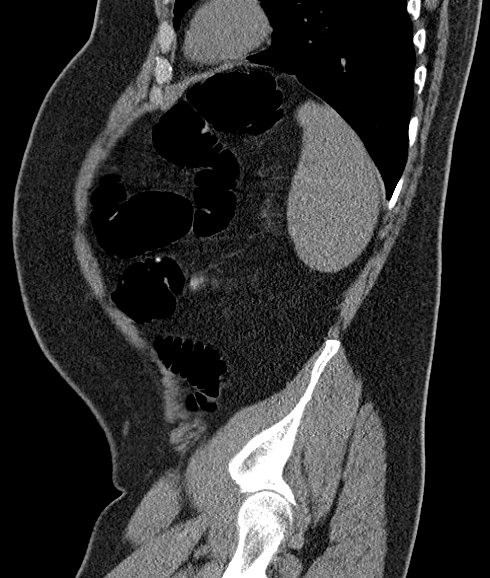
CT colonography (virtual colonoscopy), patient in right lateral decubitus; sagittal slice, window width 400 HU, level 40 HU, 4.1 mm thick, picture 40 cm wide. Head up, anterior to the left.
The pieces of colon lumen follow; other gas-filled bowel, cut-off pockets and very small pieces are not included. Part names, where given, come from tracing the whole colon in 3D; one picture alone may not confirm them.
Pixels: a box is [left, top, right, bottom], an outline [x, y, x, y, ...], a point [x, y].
The plane lies 9 cm left of the midline. The open lumen of the colon shows in 6 places.
| Part | Place | Width | Content |
| --- | --- | --- | --- |
| transverse colon | [92, 183, 192, 256] | 4.2 cm | gas-filled, no fluid |
| descending colon | [113, 261, 182, 321] | 3.3 cm | filled with gas |
| transverse colon | outline [176, 106, 190, 110, 203, 122, 199, 135, 208, 134, 207, 137, 215, 141, 208, 150, 218, 146, 214, 155, 228, 155, 235, 168, 232, 184, 226, 188, 233, 198, 230, 217, 224, 226, 207, 234, 195, 230, 196, 214, 213, 213, 198, 203, 195, 192, 201, 186, 198, 177, 215, 167, 181, 165, 170, 160, 170, 154, 163, 156, 154, 145, 154, 129] | 3.5 cm | gas only |
| sigmoid-descending junction | [161, 339, 170, 354] | 0.5 cm | filled with gas |
| sigmoid colon near the descending colon | outline [176, 339, 180, 341, 179, 351, 183, 344, 188, 342, 191, 344, 191, 353, 194, 351, 195, 345, 200, 344, 202, 353, 206, 348, 209, 348, 217, 354, 217, 360, 222, 362, 223, 371, 216, 376, 216, 396, 208, 395, 205, 392, 208, 389, 206, 386, 198, 387, 197, 383, 191, 383, 188, 379, 189, 373, 183, 376, 181, 373, 184, 365, 179, 370, 175, 370, 173, 368, 174, 359, 169, 364, 165, 361] | 2.4 cm | no fluid |
| splenic flexure | [188, 72, 280, 130] | 3.3 cm | gas-filled, no fluid |